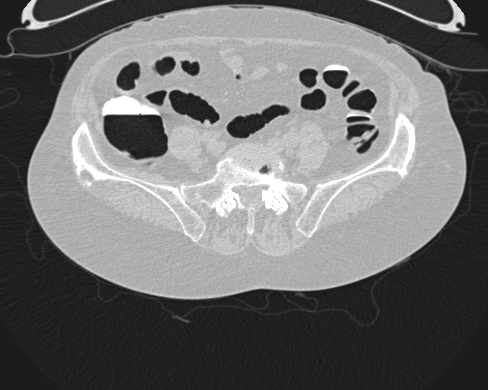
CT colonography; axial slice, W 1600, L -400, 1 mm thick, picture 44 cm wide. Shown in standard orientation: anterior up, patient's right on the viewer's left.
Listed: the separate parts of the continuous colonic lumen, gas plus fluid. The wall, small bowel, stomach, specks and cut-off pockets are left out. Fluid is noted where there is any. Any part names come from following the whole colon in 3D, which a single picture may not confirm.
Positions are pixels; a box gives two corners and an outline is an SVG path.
Patient prone: fluid settles along the anterior wall.
Height: about 3 cm below the iliac crests. The open lumen of the colon shows in 7 places.
1. Cecum, on the patient's right: x1=103 y1=97 x2=166 y2=158; 4.4 cm wide; 25% of it is fluid, contrast-tagged, about 1450 HU, up to 17 mm deep, fluid at x1=103 y1=97 x2=156 y2=115.
2. Sigmoid colon, on the patient's left: x1=323 y1=66 x2=346 y2=87; 1.8 cm wide; fluid fills about 20%, tagged (950 HU), up to 5 mm deep, fluid at x1=326 y1=66 x2=345 y2=71.
3. Sigmoid colon near the descending colon, on the patient's left: x1=343 y1=81 x2=358 y2=96; 0.5 cm wide.
4. Junction of the sigmoid and descending colon, on the patient's left: x1=347 y1=117 x2=368 y2=121; 0.5 cm wide; gas-filled; some tagged residue lies along the wall.
5. Junction of the sigmoid and descending colon, on the patient's left: x1=348 y1=90 x2=375 y2=111; 1.7 cm wide.
6. Junction of the sigmoid and descending colon, on the patient's left: outline M354 125H368L373 127L371 129H366L360 135H353L348 138V127Z; 1.0 cm wide.
7. Junction of the sigmoid and descending colon, on the patient's left: x1=357 y1=131 x2=377 y2=152; 0.6 cm wide.